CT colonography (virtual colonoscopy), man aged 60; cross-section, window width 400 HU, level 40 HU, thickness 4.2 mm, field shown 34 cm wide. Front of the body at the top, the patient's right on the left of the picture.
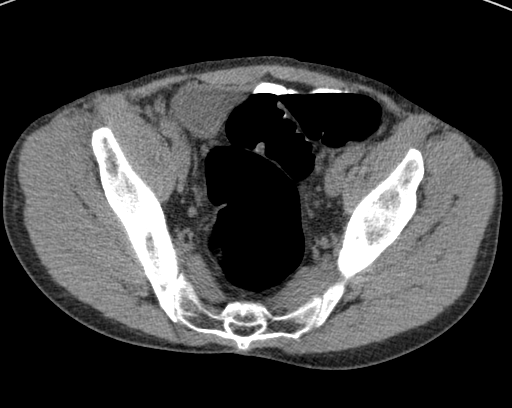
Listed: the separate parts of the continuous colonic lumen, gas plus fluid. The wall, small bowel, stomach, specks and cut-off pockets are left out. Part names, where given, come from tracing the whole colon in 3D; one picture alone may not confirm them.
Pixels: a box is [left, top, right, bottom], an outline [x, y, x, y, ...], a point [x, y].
The fluid lies against the front wall of the bowel, so the patient is prone (face down).
Level: about 11 cm below the iliac crests. The open lumen of the colon shows in 2 places.
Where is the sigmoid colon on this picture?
Sigmoid colon near the rectum, near the midline, [208, 149, 302, 287], 5.0 cm wide, gas only; on the patient's left, outline [264, 83, 303, 93, 317, 89, 352, 90, 378, 108, 378, 118, 366, 133, 332, 144, 324, 141, 324, 128, 318, 137, 308, 135, 290, 106, 276, 96, 274, 107, 281, 113, 279, 119, 289, 122, 294, 128, 292, 132, 310, 148, 309, 171, 294, 177, 267, 154, 265, 139, 243, 145, 228, 136, 231, 117, 253, 96, 254, 88], 3.2 cm wide, 10% of it is fluid, tagged bright, near 590 HU, fluid at outline [264, 83, 281, 86, 287, 90, 303, 93, 317, 89, 347, 89, 355, 91, 356, 95, 325, 93, 313, 94, 306, 97, 301, 97, 298, 95, 282, 95, 280, 98, 276, 96, 275, 100, 275, 96, 272, 94, 266, 93, 253, 95, 254, 88].
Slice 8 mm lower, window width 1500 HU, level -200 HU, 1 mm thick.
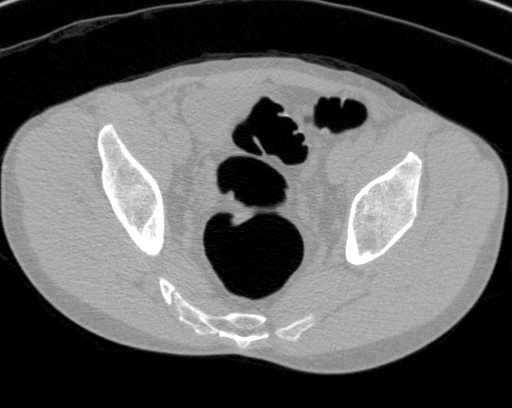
4 separate pieces of colon lumen.
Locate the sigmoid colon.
Sigmoid colon near the rectum, near the midline, [218, 157, 285, 205], 2.9 cm wide, gas only; near the midline, outline [263, 98, 282, 108, 276, 113, 278, 117, 288, 118, 295, 124, 292, 135, 302, 135, 300, 145, 306, 147, 302, 161, 284, 162, 277, 154, 267, 152, 254, 134, 251, 139, 260, 154, 247, 151, 235, 142, 234, 132, 239, 125, 247, 121, 253, 108], 2.2 cm wide, no fluid; on the patient's left, [315, 98, 365, 131], 1.7 cm wide, gas-filled, no fluid.
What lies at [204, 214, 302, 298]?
Rectosigmoid region, 5.0 cm wide, gas-filled, no fluid.
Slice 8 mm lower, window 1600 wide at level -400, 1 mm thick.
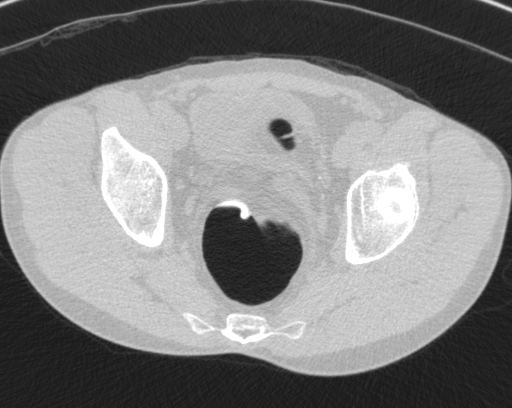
The open lumen of the colon shows in 2 places.
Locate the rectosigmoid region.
Near the midline, [203, 200, 301, 303], 4.9 cm wide, 5% of it is fluid, tagged (490 HU), fluid at [215, 200, 249, 220].
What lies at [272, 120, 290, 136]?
Sigmoid colon, 0.9 cm wide, filled with gas.